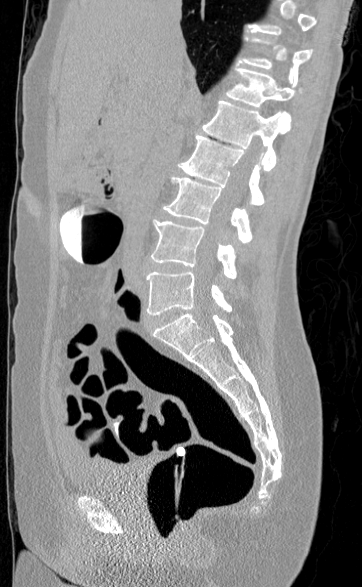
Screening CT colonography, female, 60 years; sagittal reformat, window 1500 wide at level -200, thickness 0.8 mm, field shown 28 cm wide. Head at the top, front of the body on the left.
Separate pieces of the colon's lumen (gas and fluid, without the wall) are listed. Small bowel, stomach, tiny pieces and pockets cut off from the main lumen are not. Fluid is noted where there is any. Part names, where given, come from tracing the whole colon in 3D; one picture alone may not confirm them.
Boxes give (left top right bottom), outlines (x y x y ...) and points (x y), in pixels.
Position: prone (lying on the front), as the fluid layers on the front side.
The plane lies 1 cm right of the midline. 5 separate pieces of colon lumen.
Transverse colon at (60 205 122 263): 3.7 cm wide, fluid fills about 40%, contrast-tagged, about 790 HU, up to 20 mm deep, fluid at (60 205 84 262). Sigmoid colon at outline (116 390 136 391 141 396 141 401 135 408 143 410 137 429 142 433 148 427 150 415 163 426 165 418 161 412 162 405 166 401 175 404 187 422 190 431 187 440 161 450 154 438 149 452 136 454 130 450 120 438 119 426 124 419 123 415 112 417 106 408 110 394): 2.0 cm wide, gas, with bright residue at its wall. Sigmoid colon near the rectum at outline (122 331 139 336 165 358 206 382 245 431 254 462 203 437 179 396 144 383 127 364 118 346 117 335): 3.0 cm wide. Rectum at outline (174 454 177 458 181 457 179 471 178 463 173 465 172 470 173 507 176 513 171 519 173 521 175 519 175 522 164 537 156 525 153 513 149 510 152 508 149 507 147 498 149 496 148 484 155 466 173 457): 2.0 cm wide, gas, with bright residue at its wall. Rectum at outline (193 445 209 448 249 468 253 478 251 487 237 501 200 506 188 518 182 518 178 507 185 475 185 448): 4.2 cm wide, gas, with bright residue at its wall.